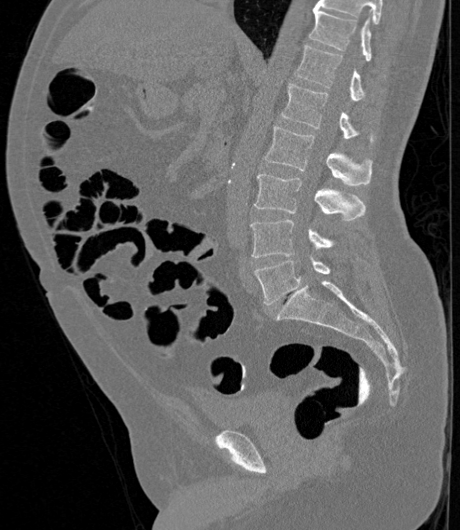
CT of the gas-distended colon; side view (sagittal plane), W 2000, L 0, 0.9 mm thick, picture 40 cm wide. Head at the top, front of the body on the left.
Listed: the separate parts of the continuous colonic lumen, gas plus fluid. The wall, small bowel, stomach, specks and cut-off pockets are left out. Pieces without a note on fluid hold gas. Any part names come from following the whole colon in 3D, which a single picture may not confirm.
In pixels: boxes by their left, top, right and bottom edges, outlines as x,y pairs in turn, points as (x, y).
The fluid lies against the posterior wall of the bowel, so the patient is supine (face up).
The plane lies in the midline. The open lumen of the colon shows in 7 places.
Transverse colon at (l=48, t=69, r=94, b=115): 3.0 cm wide. Cecum at (l=146, t=306, r=178, b=345): 2.4 cm wide. Sigmoid colon at outline (167,261,175,265,182,262,187,263,194,268,197,277,191,281,191,284,187,288,182,287,180,280,175,278,171,289,153,293,149,286,150,283,155,280,153,277,154,272,160,265): 1.8 cm wide. Sigmoid colon at outline (213,289,223,294,226,298,226,301,232,309,232,317,224,332,217,333,213,338,206,335,202,339,199,338,196,333,199,330,201,319,207,316,207,310,216,312,219,307,207,303,210,296,209,292): 1.9 cm wide. Sigmoid colon at (l=212, t=358, r=241, b=393): 1.5 cm wide, gas, with bright residue at its wall. Rectosigmoid region at (l=270, t=344, r=313, b=377): 2.4 cm wide. Rectum at outline (323,347,341,350,362,365,369,382,369,393,360,405,337,405,334,411,339,415,324,421,318,435,306,438,300,433,295,420,298,405,322,388,339,386,343,379,341,375,330,376,315,367): 2.6 cm wide, fluid fills about 10%, tagged bright, near 900 HU, up to 12 mm deep, fluid at (l=356, t=365, r=369, b=405).